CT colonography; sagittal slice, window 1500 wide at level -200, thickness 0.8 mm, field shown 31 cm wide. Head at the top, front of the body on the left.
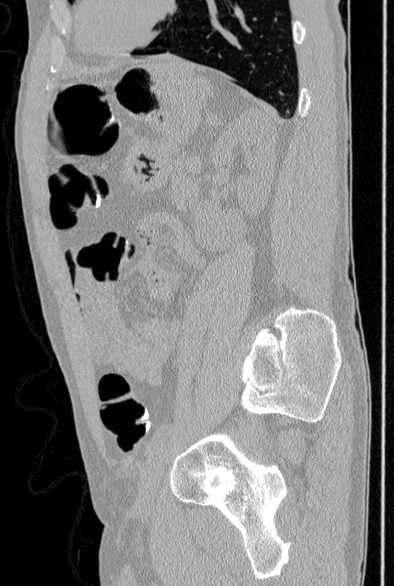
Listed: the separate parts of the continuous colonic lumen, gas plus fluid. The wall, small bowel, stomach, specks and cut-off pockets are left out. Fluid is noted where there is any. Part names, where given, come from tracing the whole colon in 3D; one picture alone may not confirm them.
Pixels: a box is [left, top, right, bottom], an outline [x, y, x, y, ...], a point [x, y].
Patient supine (lying on the back): fluid settles along the posterior wall.
The plane lies 7 cm left of the midline. 6 separate pieces of colon lumen.
1. Loop of colon: outline [64, 165, 71, 165, 88, 178, 95, 199, 91, 198, 86, 191, 79, 206, 68, 202, 69, 210, 74, 212, 76, 221, 71, 226, 60, 228, 54, 224, 50, 211, 52, 195, 49, 188, 49, 178, 55, 175, 60, 185, 65, 185, 70, 178, 60, 171]; 1.7 cm wide.
2. Loop of colon: [54, 85, 117, 155]; 3.6 cm wide; gas-filled; some tagged residue lies along the wall.
3. Loop of colon: outline [108, 233, 115, 234, 111, 244, 115, 249, 119, 244, 120, 238, 124, 239, 121, 242, 123, 244, 123, 250, 116, 266, 117, 273, 115, 279, 110, 279, 110, 271, 107, 270, 103, 275, 104, 279, 98, 280, 93, 274, 92, 267, 79, 264, 77, 259, 79, 252, 83, 248, 98, 244]; 2.2 cm wide.
4. Loop of colon: [95, 176, 107, 194]; 0.7 cm wide.
5. Loop of colon: [99, 374, 129, 401]; 1.8 cm wide.
6. Loop of colon: outline [127, 400, 132, 400, 147, 409, 150, 425, 132, 444, 131, 449, 125, 451, 119, 446, 117, 440, 119, 435, 104, 424, 100, 411, 104, 410, 108, 405]; 2.8 cm wide; 10% of it is fluid, tagged (840 HU), fluid at [137, 408, 150, 429].